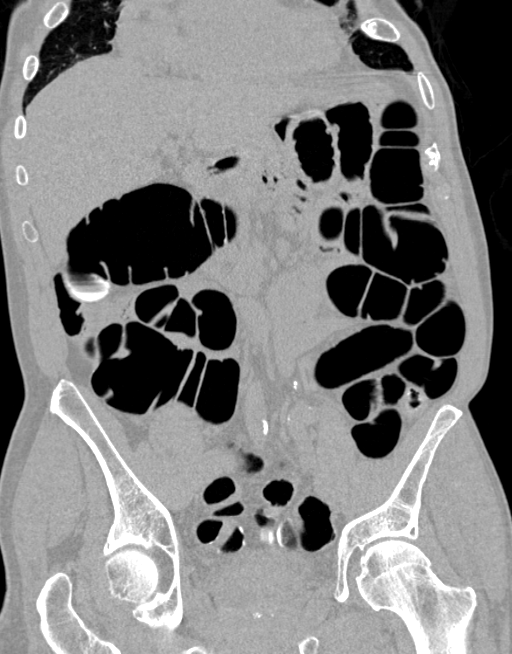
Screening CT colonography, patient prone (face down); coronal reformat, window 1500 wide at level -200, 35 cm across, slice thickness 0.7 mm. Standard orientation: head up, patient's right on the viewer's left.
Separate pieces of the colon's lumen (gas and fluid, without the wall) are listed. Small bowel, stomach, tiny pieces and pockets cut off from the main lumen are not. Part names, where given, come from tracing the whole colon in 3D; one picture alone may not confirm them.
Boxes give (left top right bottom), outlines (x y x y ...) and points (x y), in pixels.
19 separate pieces of colon lumen.
1. Transverse colon running into the hepatic flexure, on the patient's right: (67 184 210 301); 5.6 cm wide; about 10% fluid, contrast-tagged, about 400 HU, fluid at (67 268 108 299).
2. Ascending colon near the cecum, on the patient's right: outline (133 322 160 333 178 351 192 351 175 393 157 406 162 392 159 391 142 413 110 405 107 401 114 396 112 388 98 394 92 384 103 357 100 333 112 324 121 326 117 348 108 357 120 360 132 352 127 346 127 324); 3.7 cm wide; filled with gas.
3. Cecum, on the patient's right: outline (199 352 201 352 205 358 199 373 198 382 191 406 187 404 185 401 178 398 194 368 197 354); 0.9 cm wide; gas-filled, no fluid.
4. Cecum, near the midline: (196 359 238 423); 2.6 cm wide; no fluid.
5. Sigmoid colon, on the patient's right: (197 521 221 542); 1.3 cm wide; filled with gas.
6. Transverse colon, near the midline: outline (204 199 213 201 221 208 220 212 222 214 224 236 222 244 219 246 215 242 213 242 206 218 206 212 201 205 201 202); 1.1 cm wide; no fluid.
7. Sigmoid colon, near the midline: (204 477 234 502); 1.3 cm wide; no fluid.
8. Sigmoid colon, near the midline: (215 503 242 515); 0.8 cm wide; gas only.
9. Sigmoid colon, near the midline: (224 529 242 550); 0.8 cm wide; no fluid.
10. Transverse colon, near the midline: (225 208 234 239); 0.5 cm wide; no fluid.
11. Sigmoid colon, near the midline: (267 525 291 544); 0.9 cm wide; part gas, part fluid.
12. Sigmoid colon, on the patient's left: (299 496 331 550); 1.8 cm wide; gas only.
13. Transverse colon, on the patient's left: (320 209 341 238); 1.5 cm wide; filled with gas.
14. Transverse colon, on the patient's left: (345 209 359 253); 0.9 cm wide; no fluid.
15. Transverse colon, on the patient's left: outline (368 206 374 207 379 214 382 232 393 250 398 245 399 236 391 225 391 216 428 223 437 229 446 248 446 258 443 256 440 260 444 264 441 272 434 272 434 276 421 281 412 277 407 283 367 262 363 256 363 211); 3.2 cm wide; no fluid.
16. Transverse colon near the left colic (splenic) flexure, on the patient's left: (370 149 422 203); 3.4 cm wide; gas-filled, no fluid.
17. Transverse colon near the left colic (splenic) flexure, on the patient's left: (380 131 417 145); 1.1 cm wide; no fluid.
18. Transverse colon near the left colic (splenic) flexure, on the patient's left: (382 102 415 128); 1.8 cm wide; gas only.
19. Transverse colon, on the patient's left: (387 204 427 212); 0.5 cm wide; gas only.